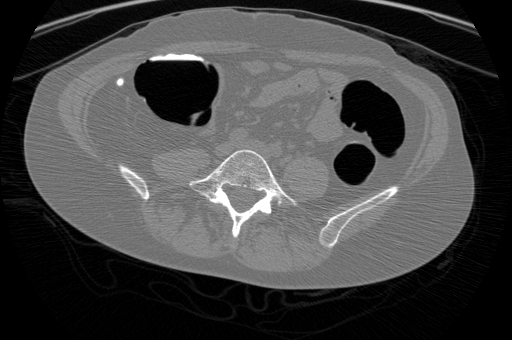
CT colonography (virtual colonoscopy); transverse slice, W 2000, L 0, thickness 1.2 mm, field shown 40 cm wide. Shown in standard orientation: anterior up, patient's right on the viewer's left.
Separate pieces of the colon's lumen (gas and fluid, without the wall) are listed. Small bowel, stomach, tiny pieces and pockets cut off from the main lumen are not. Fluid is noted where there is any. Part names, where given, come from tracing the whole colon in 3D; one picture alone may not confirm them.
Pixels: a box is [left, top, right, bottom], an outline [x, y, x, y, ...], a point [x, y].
Patient prone (lying on the front): fluid settles along the front wall.
Height: about 1 cm below the iliac crests. Colon lumen: 3 pieces.
1. Cecum near the ascending colon, on the patient's right: [134, 54, 217, 125]; 5.0 cm wide; about 10% fluid, contrast-tagged, about 1100 HU, up to 9 mm deep, fluid at [148, 54, 206, 65].
2. Junction of the sigmoid and descending colon, on the patient's left: [334, 144, 374, 184]; 2.7 cm wide.
3. Transverse colon, on the patient's left: outline [355, 81, 373, 84, 389, 95, 399, 108, 404, 133, 401, 143, 389, 156, 375, 147, 366, 130, 353, 128, 355, 121, 349, 126, 341, 119, 343, 91]; 3.3 cm wide.